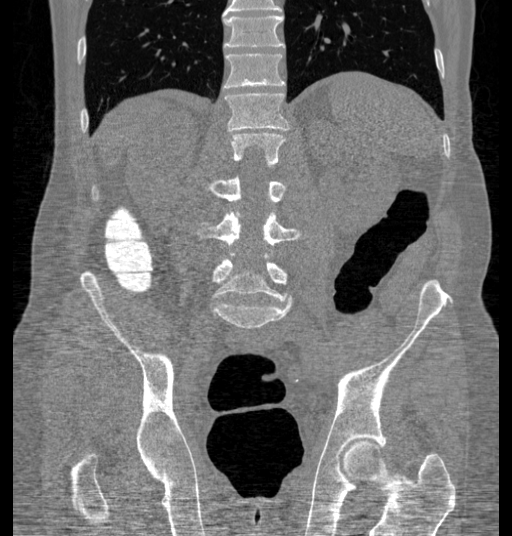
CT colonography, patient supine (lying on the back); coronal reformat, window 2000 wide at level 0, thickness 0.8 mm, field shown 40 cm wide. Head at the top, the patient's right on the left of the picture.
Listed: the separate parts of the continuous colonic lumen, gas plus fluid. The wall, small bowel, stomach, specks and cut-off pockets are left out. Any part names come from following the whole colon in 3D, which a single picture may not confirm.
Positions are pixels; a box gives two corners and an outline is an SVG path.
4 separate pieces of colon lumen.
| Part | Side | Place | Width | Content |
| --- | --- | --- | --- | --- |
| ascending colon near the right colic (hepatic) flexure | on the patient's right | x1=105 y1=207 x2=151 y2=291 | 3.3 cm | filled with fluid, tagged (1010 HU) |
| rectum | near the midline | x1=207 y1=408 x2=303 y2=497 | 6.0 cm | gas, with bright residue at its wall |
| upper rectum or lowest sigmoid colon | near the midline | x1=208 y1=355 x2=284 y2=410 | 3.7 cm | filled with gas |
| descending colon near the sigmoid colon | on the patient's left | outline M407 190L422 193L426 198L425 230L396 253L374 286H367L371 298L363 309L352 313L338 310L334 299L335 280L343 265L354 254L361 236L386 218L397 195Z | 3.2 cm | gas only |